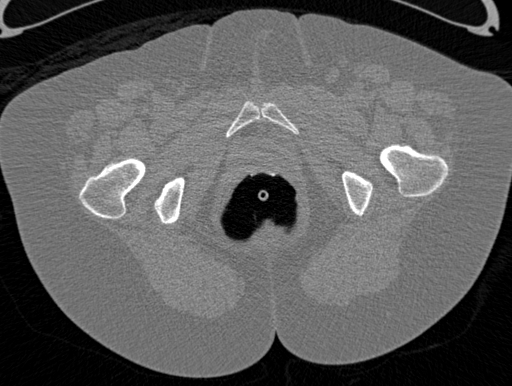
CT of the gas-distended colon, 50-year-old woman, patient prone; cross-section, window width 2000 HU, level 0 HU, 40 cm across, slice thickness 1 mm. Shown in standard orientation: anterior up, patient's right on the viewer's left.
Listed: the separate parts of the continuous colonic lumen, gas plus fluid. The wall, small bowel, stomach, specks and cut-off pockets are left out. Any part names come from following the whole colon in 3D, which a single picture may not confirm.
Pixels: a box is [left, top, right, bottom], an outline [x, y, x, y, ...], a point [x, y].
The slice lies about 17 cm below the top of the iliac crests. The open lumen of the colon shows in one place.
Rectum, near the midline, at outline [262, 174, 280, 177, 292, 187, 294, 220, 290, 225, 276, 224, 271, 216, 266, 217, 253, 227, 247, 237, 230, 236, 224, 228, 222, 218, 235, 189, 248, 176, 251, 179]: 3.3 cm wide, gas-filled; some tagged residue lies along the wall.